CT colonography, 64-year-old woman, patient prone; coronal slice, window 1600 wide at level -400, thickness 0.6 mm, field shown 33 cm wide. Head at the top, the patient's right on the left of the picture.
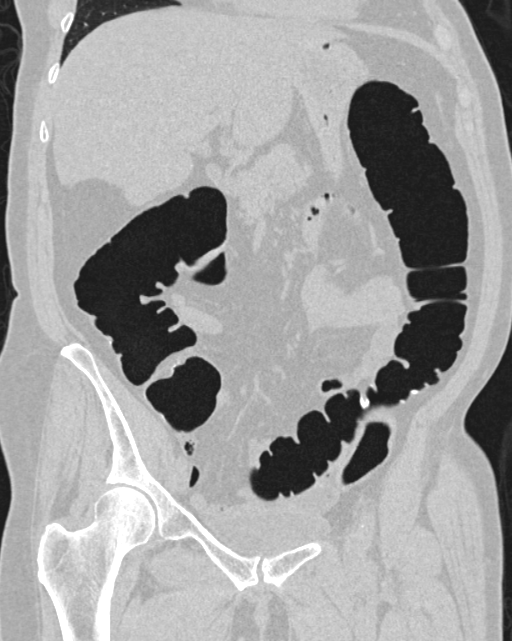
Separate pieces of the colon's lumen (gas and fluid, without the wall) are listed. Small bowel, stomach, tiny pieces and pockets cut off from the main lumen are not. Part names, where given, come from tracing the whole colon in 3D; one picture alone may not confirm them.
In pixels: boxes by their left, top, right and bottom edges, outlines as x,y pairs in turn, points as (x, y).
Colon lumen: 6 pieces.
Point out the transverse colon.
On the patient's left, outline (348,391,358,392,362,410,356,417,352,438,339,441,338,454,326,460,326,468,320,474,312,472,313,483,297,493,291,489,284,495,279,491,272,499,257,494,251,477,260,469,263,452,272,456,270,446,278,437,290,437,300,444,298,424,309,412,320,412,329,424,327,401,338,394,347,399), 2.8 cm wide, gas, with bright residue at its wall; splenic flexure running into the transverse colon, on the patient's left, outline (371,81,389,82,417,102,410,111,420,112,427,143,447,162,451,188,465,207,467,234,465,258,438,267,460,266,465,274,459,291,465,298,452,300,465,306,455,358,447,369,433,369,435,383,424,381,396,403,371,405,367,394,378,391,378,372,390,361,406,370,410,366,395,353,410,312,444,300,417,300,410,293,408,275,422,269,406,265,388,216,393,209,382,208,375,198,354,148,351,101), 4.8 cm wide, gas-filled; some tagged residue lies along the wall.
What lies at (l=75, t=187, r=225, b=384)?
Stretch from the hepatic flexure to the cecum, 4.0 cm wide, filled with gas.
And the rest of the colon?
Cecum, on the patient's right, (l=146, t=357, r=219, b=430), 3.5 cm wide, gas-filled, no fluid.
Hepatic flexure, near the midline, outline (220,254,223,254,224,260,223,268,225,273,223,278,218,283,215,284,205,283,204,281,195,279,195,276,198,272,204,270), 1.2 cm wide, gas-filled, no fluid.
Sigmoid colon near the descending colon, on the patient's left, outline (374,422,386,426,389,432,386,440,386,454,379,463,359,478,346,483,343,478,344,471,358,448,367,426), 1.8 cm wide, no fluid.